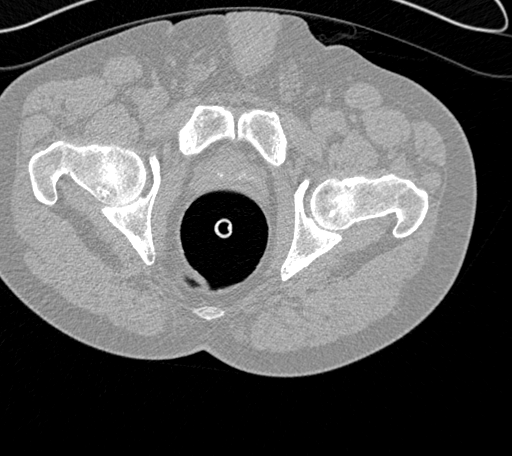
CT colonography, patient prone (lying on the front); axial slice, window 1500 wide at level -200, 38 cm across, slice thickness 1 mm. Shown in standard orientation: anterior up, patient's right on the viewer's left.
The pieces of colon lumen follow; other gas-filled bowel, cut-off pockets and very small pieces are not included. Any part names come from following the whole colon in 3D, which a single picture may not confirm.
Positions are pixels; a box gives two corners and an outline is an SVG path.
Level: about 17 cm below the top of the iliac crests. Colon lumen: one piece.
1. Rectum: x1=180 y1=191 x2=267 y2=289 (without the non-lumen island at outline M221 217H227L233 224V232L226 239L219 238L213 231L214 223Z); 3.5 cm wide; gas, with bright residue at its wall.